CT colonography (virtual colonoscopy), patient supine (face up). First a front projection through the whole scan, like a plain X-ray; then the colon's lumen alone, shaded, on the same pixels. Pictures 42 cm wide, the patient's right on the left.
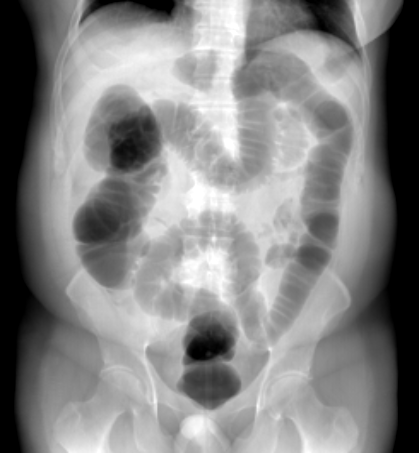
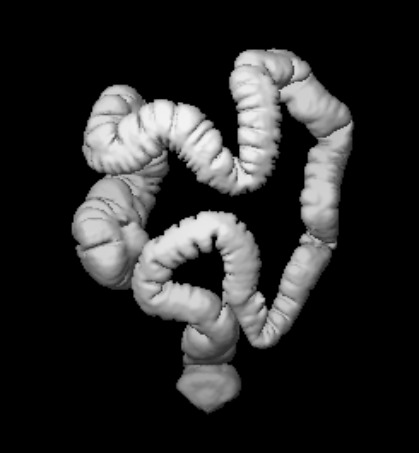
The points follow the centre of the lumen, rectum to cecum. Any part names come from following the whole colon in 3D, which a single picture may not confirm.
In pixels: boxes by their left, top, right and bottom edges, outlines as x,y pairs in turn, points as (x, y).
Rectum: (209, 404), (202, 369), (200, 347), (204, 346).
Rectosigmoid region: (204, 346), (202, 339), (222, 327).
Sigmoid colon: (222, 327), (199, 306), (160, 301), (149, 273), (167, 251), (199, 230), (233, 239), (243, 273), (245, 305), (258, 333), (286, 313).
Sigmoid-descending junction: (286, 313), (300, 279), (314, 258), (317, 244).
Descending colon: (317, 244), (323, 224), (323, 190), (329, 161), (338, 126), (321, 110), (296, 82).
Left colic (splenic) flexure: (296, 82), (271, 67), (255, 68).
Transverse colon: (255, 68), (255, 92), (262, 129), (257, 169), (224, 178), (199, 150), (169, 127), (135, 146), (109, 154).
Hepatic flexure: (109, 154), (108, 121), (130, 121), (136, 133).
Ascending colon: (136, 133), (139, 159), (130, 196), (113, 215).
Upper cecum or lowest ascending colon: (113, 215), (93, 224).
Cecum: (93, 224), (107, 253).
Centerline length 160 cm. Lumen volume: 2,110 mL gas, 20 mL fluid. The lumen is widest in the ascending colon (4.7 cm). The splenic flexure is 18 cm and the hepatic flexure 14 cm above the iliac crests. The sigmoid colon loops up to 3 cm above the iliac crests.